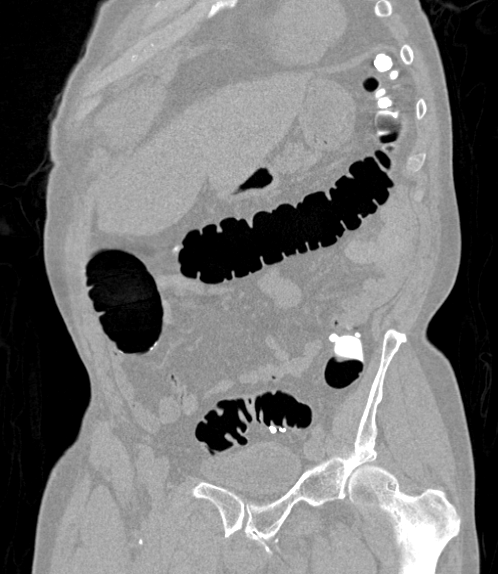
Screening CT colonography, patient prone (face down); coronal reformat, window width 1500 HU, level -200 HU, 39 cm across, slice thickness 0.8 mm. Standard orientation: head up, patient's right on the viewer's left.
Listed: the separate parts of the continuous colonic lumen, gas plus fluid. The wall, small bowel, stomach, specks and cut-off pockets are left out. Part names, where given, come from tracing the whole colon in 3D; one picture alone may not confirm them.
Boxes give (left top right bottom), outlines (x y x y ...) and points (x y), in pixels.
12 separate pieces of colon lumen.
1. Cecum, on the patient's right: (87 250 162 352); 4.5 cm wide; filled with gas.
2. Transverse colon, across the midline: outline (366 158 392 185 383 203 372 198 374 212 356 214 357 227 340 219 344 229 334 243 322 246 318 240 310 249 305 240 303 252 282 251 272 263 260 255 260 268 241 276 232 269 229 279 217 282 203 281 199 270 195 277 181 271 179 254 189 232 201 235 214 225 221 233 220 223 228 218 252 228 257 213 271 214 281 205 296 209 320 191 331 201 330 189 343 176 353 179 351 165); 3.5 cm wide; no fluid.
3. Sigmoid colon, near the midline: outline (241 399 251 420 248 421 242 409 238 407 237 416 240 422 245 425 245 429 243 432 237 426 235 430 246 440 245 443 238 442 229 432 226 432 223 437 231 445 220 450 210 448 204 440 198 439 196 436 198 425 201 422 206 425 208 423 205 416 212 410 218 416 223 414 224 409 218 405 220 401); 1.7 cm wide; no fluid.
4. Sigmoid colon, on the patient's left: (255 392 310 427); 1.9 cm wide; gas, with bright residue at its wall.
5. Junction of the sigmoid and descending colon, on the patient's left: (325 358 362 387); 2.0 cm wide; gas-filled; some tagged residue lies along the wall.
6. Junction of the sigmoid and descending colon, on the patient's left: (333 335 362 358); 1.5 cm wide; fluid-filled, almost no gas, contrast-tagged, about 930 HU.
7. Left colic (splenic) flexure running into the transverse colon, on the patient's left: (364 79 377 90); 0.9 cm wide; gas only.
8. Left colic (splenic) flexure, on the patient's left: (374 54 392 70); 1.1 cm wide; filled with fluid, contrast-tagged, about 2360 HU.
9. Transverse colon, on the patient's left: (375 150 389 167); 0.7 cm wide; filled with gas.
10. Transverse colon, on the patient's left: (376 112 398 133); 1.6 cm wide; both gas and fluid.
11. Transverse colon near the left colic (splenic) flexure, on the patient's left: (378 98 391 106); 0.7 cm wide; filled with fluid, tagged (2520 HU).
12. Transverse colon, on the patient's left: (381 133 396 142); 0.5 cm wide; filled with gas.